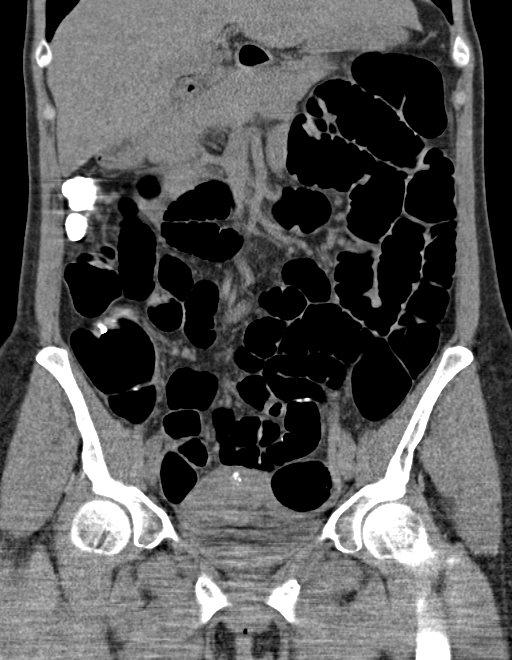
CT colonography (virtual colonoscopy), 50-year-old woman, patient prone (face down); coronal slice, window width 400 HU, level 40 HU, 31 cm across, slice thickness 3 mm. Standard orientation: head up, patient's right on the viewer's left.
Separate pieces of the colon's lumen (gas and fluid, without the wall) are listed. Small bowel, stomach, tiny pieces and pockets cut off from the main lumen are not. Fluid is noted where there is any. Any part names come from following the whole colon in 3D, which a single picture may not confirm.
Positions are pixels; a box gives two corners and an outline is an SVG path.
Colon lumen: 8 pieces.
1. Transverse colon near the hepatic flexure, on the patient's right: x1=62 y1=177 x2=94 y2=209; 1.6 cm wide; fluid-filled, almost no gas, contrast-tagged, about 2290 HU.
2. Transverse colon near the hepatic flexure, on the patient's right: x1=66 y1=214 x2=85 y2=239; 1.1 cm wide; filled with fluid, contrast-tagged, about 2940 HU.
3. Transverse colon, on the patient's right: x1=66 y1=265 x2=119 y2=316; 2.4 cm wide.
4. Cecum, on the patient's right: x1=72 y1=327 x2=153 y2=390; 3.2 cm wide.
5. Cecum, on the patient's right: x1=112 y1=389 x2=153 y2=419; 1.5 cm wide.
6. Sigmoid colon, on the patient's left: x1=272 y1=462 x2=329 y2=509; 2.7 cm wide; a trace of fluid.
7. Junction of the sigmoid and descending colon, on the patient's left: x1=353 y1=342 x2=409 y2=417; 3.1 cm wide.
8. Left colic (splenic) flexure, on the patient's left: outline M366 56L380 59L408 57L432 65L440 80L444 114L440 132L424 135L407 119V84L403 85L398 103H395L382 93L365 87L356 78L354 65Z; 2.2 cm wide.